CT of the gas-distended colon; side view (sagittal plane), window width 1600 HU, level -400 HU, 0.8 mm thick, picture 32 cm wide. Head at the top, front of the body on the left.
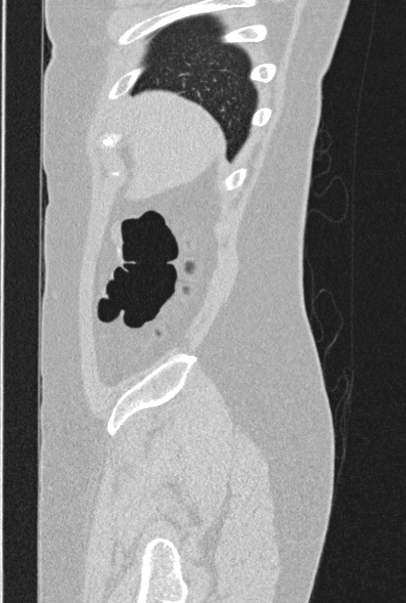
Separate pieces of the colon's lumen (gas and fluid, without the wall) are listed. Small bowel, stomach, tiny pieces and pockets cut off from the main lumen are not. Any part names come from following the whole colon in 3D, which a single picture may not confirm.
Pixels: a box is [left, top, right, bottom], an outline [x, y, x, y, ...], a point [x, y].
Position: prone (lying on the front), as the fluid layers on the front side.
The plane lies 12 cm right of the midline. Colon lumen: one piece.
| Part | Place | Width | Content |
| --- | --- | --- | --- |
| transverse colon | [98, 211, 177, 327] | 3.7 cm | fluid fills about 5%, not tagged, about 40 HU, up to 12 mm deep, fluid at [110, 221, 124, 260] |